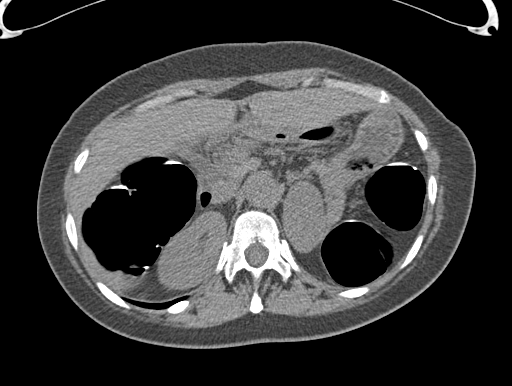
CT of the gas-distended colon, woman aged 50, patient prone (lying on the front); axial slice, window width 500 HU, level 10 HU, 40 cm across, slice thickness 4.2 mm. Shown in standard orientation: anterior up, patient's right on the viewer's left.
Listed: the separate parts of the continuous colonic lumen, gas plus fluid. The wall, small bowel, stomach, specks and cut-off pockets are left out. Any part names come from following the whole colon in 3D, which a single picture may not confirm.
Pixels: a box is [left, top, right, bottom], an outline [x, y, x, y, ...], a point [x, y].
Height: about 16 cm above the iliac crests. Colon lumen: 3 pieces.
Hepatic flexure, on the patient's right, at outline [149, 160, 159, 160, 159, 166, 180, 165, 191, 173, 195, 181, 193, 210, 163, 244, 153, 245, 159, 251, 150, 264, 124, 264, 141, 271, 109, 267, 86, 237, 85, 214, 88, 210, 96, 213, 92, 206, 106, 191, 125, 190, 129, 197, 136, 193, 138, 188, 128, 186, 132, 180, 128, 177, 124, 181, 124, 175, 130, 167]: 5.1 cm wide, gas, with bright residue at its wall. Descending colon near the splenic flexure, on the patient's left, at [322, 223, 384, 285]: 4.0 cm wide, no fluid. Transverse colon near the splenic flexure, on the patient's left, at [371, 162, 424, 229]: 3.8 cm wide, no fluid.